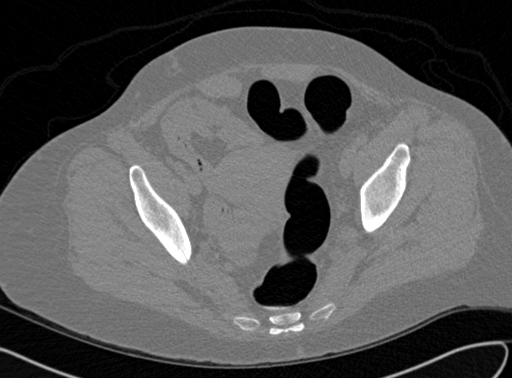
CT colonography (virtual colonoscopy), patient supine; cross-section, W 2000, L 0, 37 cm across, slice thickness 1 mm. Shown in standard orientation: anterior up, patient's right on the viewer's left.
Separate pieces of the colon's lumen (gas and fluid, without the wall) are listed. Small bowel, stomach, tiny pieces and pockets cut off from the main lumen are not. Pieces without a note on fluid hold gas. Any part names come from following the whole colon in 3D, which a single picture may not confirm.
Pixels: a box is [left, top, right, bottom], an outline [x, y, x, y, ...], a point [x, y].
The slice lies about 9 cm below the iliac crests. 3 separate pieces of colon lumen.
1. Sigmoid colon, near the midline: outline [258, 81, 267, 81, 274, 86, 279, 99, 279, 113, 293, 109, 300, 114, 305, 125, 301, 135, 294, 139, 277, 139, 264, 131, 251, 116, 248, 110, 248, 96, 250, 88]; 2.3 cm wide.
2. Sigmoid colon near the rectum, on the patient's left: outline [308, 157, 316, 159, 317, 165, 314, 174, 305, 180, 322, 190, 329, 209, 324, 239, 315, 249, 302, 254, 314, 265, 315, 280, 298, 301, 283, 304, 281, 309, 266, 309, 256, 300, 254, 291, 273, 267, 284, 266, 298, 257, 291, 254, 284, 242, 285, 226, 291, 217, 285, 195, 295, 168]; 2.9 cm wide; a little fluid, tagged bright, near 320 HU, up to 4 mm deep, fluid at [264, 305, 283, 310].
3. Sigmoid colon, on the patient's left: [305, 76, 350, 131]; 3.1 cm wide.
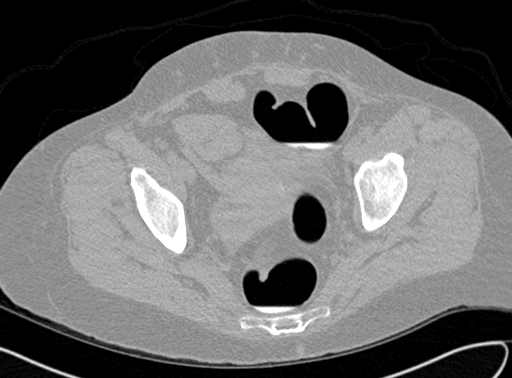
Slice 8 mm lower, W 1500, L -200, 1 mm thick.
The open lumen of the colon shows in 3 places.
1. Upper rectum or lowest sigmoid colon: [243, 259, 315, 312]; 3.2 cm wide; 10% of it is fluid, contrast-tagged, about 630 HU, up to 6 mm deep, fluid at [253, 305, 293, 312].
2. Sigmoid colon, on the patient's left: [254, 83, 347, 147]; 2.7 cm wide; fluid fills about 5%, tagged bright, near 550 HU, up to 5 mm deep, fluid at [285, 141, 332, 147].
3. Sigmoid colon, on the patient's left: [293, 196, 325, 241]; 2.2 cm wide.
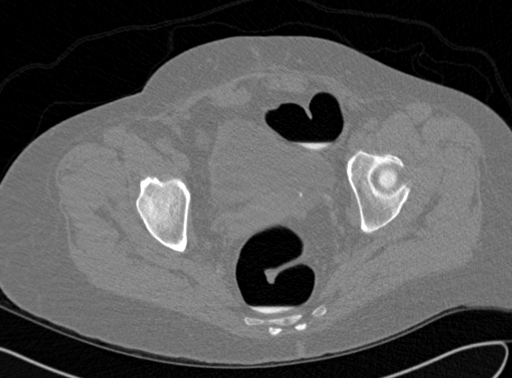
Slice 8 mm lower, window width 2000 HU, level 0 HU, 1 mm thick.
The open lumen of the colon shows in 2 places.
1. Rectum near the sigmoid colon, near the midline: [236, 228, 313, 312]; 2.6 cm wide; 5% of it is fluid, tagged (610 HU), up to 6 mm deep, fluid at [250, 305, 297, 312].
2. Sigmoid colon, on the patient's left: outline [322, 93, 335, 99, 342, 120, 340, 132, 329, 145, 310, 148, 297, 144, 295, 140, 284, 137, 268, 124, 266, 116, 269, 111, 276, 110, 282, 104, 299, 106, 311, 120, 311, 100]; 2.4 cm wide; fluid fills about 10%, tagged (550 HU), up to 7 mm deep, fluid at [296, 140, 331, 148].